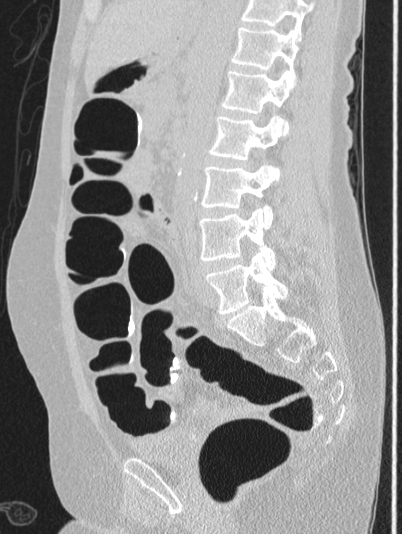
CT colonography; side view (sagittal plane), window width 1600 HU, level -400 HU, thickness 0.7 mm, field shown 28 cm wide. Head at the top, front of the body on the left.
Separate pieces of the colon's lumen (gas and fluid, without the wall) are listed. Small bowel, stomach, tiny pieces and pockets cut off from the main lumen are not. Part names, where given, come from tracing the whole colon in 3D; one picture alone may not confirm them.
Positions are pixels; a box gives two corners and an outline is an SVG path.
The fluid lies against the posterior wall of the bowel, so the patient is supine.
The plane lies 1 cm left of the midline. The open lumen of the colon shows in 13 places.
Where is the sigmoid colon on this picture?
x1=72 y1=181 x2=131 y2=214, 2.3 cm wide, no fluid; x1=90 y1=342 x2=130 y2=370, 1.4 cm wide, gas-filled, no fluid; outline M127 373L135 376L133 386L142 389L147 409H151L155 401H162L169 406L174 414L171 423L157 431L138 435L123 431L118 426L111 418L108 406L100 399L96 380L99 377Z, 2.6 cm wide, under 5% fluid, tagged (540 HU), up to 4 mm deep, fluid at x1=169 y1=411 x2=174 y2=423; x1=129 y1=244 x2=173 y2=303, 2.9 cm wide, gas-filled, no fluid; x1=140 y1=311 x2=178 y2=385, 2.2 cm wide, 10% of it is fluid, tagged (940 HU), up to 8 mm deep, fluid at x1=168 y1=358 x2=178 y2=384; x1=177 y1=328 x2=196 y2=337, 0.7 cm wide, gas only; sigmoid colon near the rectum, outline M202 336L219 347L235 352L245 363L250 362L271 376L298 384L300 390L264 404L225 390L218 380L209 382L201 375V369L191 366L186 358L188 347Z, 2.4 cm wide, gas-filled, no fluid.
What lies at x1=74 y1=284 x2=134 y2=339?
Transverse colon, 3.6 cm wide, 5% of it is fluid, tagged bright, near 2160 HU, up to 6 mm deep, fluid at x1=127 y1=319 x2=134 y2=335.
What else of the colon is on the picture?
Transverse colon, x1=66 y1=216 x2=122 y2=284, 3.5 cm wide, gas only.
Transverse colon near the right colic (hepatic) flexure, x1=74 y1=98 x2=136 y2=157, 3.6 cm wide, gas-filled; some tagged residue lies along the wall.
Transverse colon, x1=85 y1=158 x2=120 y2=174, 1.1 cm wide, gas-filled, no fluid.
Rectum, x1=199 y1=419 x2=289 y2=501, 4.2 cm wide, filled with gas.
Rectum near the sigmoid colon, outline M311 395L315 397V402L320 405L319 412L323 416L316 427L295 429L270 416L273 410L281 408L282 406L284 408L286 405L296 400L310 397Z, 2.1 cm wide, fluid fills about 25%, about 160 HU, up to 10 mm deep, fluid at x1=310 y1=395 x2=323 y2=428.